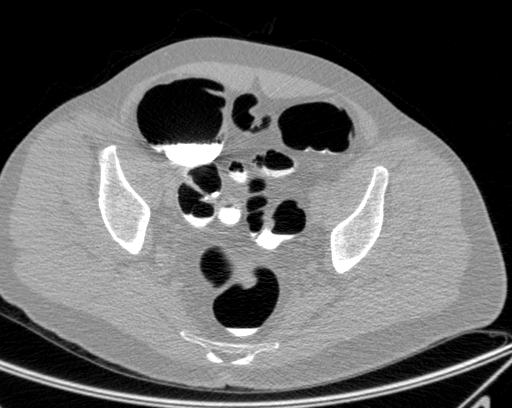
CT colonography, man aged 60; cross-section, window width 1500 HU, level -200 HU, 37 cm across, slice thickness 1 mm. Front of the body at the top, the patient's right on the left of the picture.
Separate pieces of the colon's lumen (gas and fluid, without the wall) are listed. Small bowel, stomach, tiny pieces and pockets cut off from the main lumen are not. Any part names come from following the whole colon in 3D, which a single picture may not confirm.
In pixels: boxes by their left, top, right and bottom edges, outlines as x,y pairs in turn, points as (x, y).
The fluid lies against the back wall of the bowel, so the patient is supine (lying on the back).
Height: about 12 cm below the iliac crests. Colon lumen: 7 pieces.
1. Loop of colon, on the patient's right: (l=137, t=79, r=224, b=167); 5.2 cm wide; fluid fills about 25%, tagged (2010 HU), up to 25 mm deep, fluid at (l=152, t=133, r=221, b=167).
2. Loop of colon: outline (209,251,216,252,221,256,218,258,223,260,220,262,224,263,225,266,222,269,224,272,228,272,225,273,227,278,225,278,222,283,214,282,216,281,209,278,212,276,208,276,208,274,202,270,208,268,202,266,202,261,204,260,202,258,205,258,206,257,204,255,209,253); 1.1 cm wide; filled with gas.
3. Loop of colon, near the midline: outline (260,269,273,274,272,277,277,284,275,303,257,330,247,335,236,335,227,330,217,318,213,308,215,300,234,286,242,290,254,288,259,282,260,276,257,273,260,272,257,271); 3.1 cm wide; fluid fills about 10%, contrast-tagged, about 810 HU, up to 7 mm deep, fluid at (l=226, t=326, r=258, b=335).
4. Loop of colon, near the midline: (l=247, t=197, r=265, b=210); 0.7 cm wide; gas only.
5. Loop of colon, near the midline: outline (285,201,293,201,296,208,303,212,303,227,295,236,283,240,273,248,259,245,256,237,251,233,248,216,251,213,261,212,258,218,261,223,258,232,264,230,275,232,274,228,277,221,274,215,278,207); 2.0 cm wide; 35% of it is fluid, contrast-tagged, about 920 HU, up to 14 mm deep, fluid at (l=251, t=230, r=297, b=248).
6. Loop of colon, near the midline: (l=251, t=180, r=263, b=190); 0.7 cm wide; gas only.
7. Loop of colon, on the patient's left: (l=279, t=103, r=351, b=151); 3.2 cm wide; no fluid.